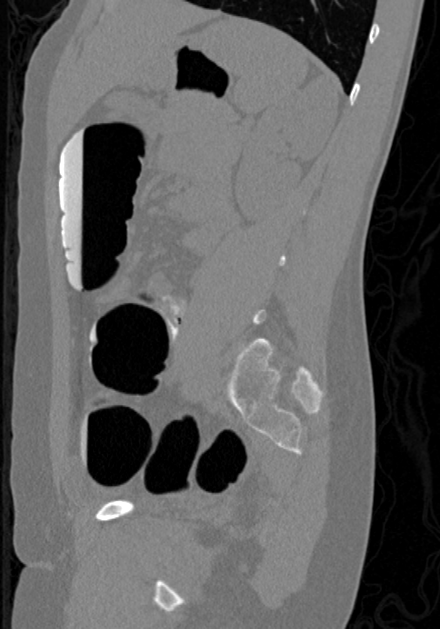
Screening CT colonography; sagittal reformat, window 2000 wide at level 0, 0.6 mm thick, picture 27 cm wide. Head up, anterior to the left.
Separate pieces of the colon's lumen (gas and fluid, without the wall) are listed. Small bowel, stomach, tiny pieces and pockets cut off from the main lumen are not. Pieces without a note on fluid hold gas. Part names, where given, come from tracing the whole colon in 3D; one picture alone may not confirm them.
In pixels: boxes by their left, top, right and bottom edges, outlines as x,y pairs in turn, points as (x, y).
Position: prone, as the fluid layers on the front side.
The plane lies 4 cm left of the midline. 5 separate pieces of colon lumen.
1. Transverse colon: (l=58, t=123, r=143, b=289); 4.8 cm wide; 30% of it is fluid, contrast-tagged, about 560 HU, up to 17 mm deep, fluid at (l=58, t=128, r=85, b=289).
2. Sigmoid colon: (l=81, t=407, r=150, b=485); 4.2 cm wide; fluid fills about 10%, tagged bright, near 320 HU, up to 6 mm deep, fluid at (l=81, t=410, r=90, b=469).
3. Transverse colon: (l=89, t=303, r=167, b=393); 4.6 cm wide; under 5% fluid, tagged bright, near 500 HU, up to 5 mm deep, fluid at (l=90, t=324, r=97, b=348).
4. Sigmoid colon: (l=145, t=417, r=198, b=493); 2.5 cm wide.
5. Sigmoid colon: (l=196, t=430, r=245, b=492); 2.3 cm wide.